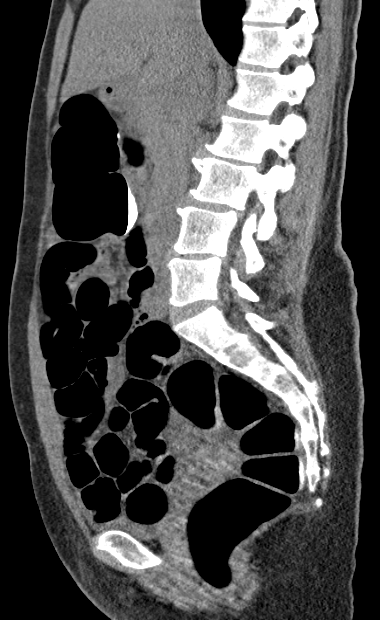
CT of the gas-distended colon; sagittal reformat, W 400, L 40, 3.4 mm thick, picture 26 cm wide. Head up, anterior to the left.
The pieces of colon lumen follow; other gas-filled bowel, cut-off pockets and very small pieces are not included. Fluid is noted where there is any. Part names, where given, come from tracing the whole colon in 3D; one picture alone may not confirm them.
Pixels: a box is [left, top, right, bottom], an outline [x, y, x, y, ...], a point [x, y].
Patient supine (face up): fluid settles along the posterior wall.
The plane lies 1 cm right of the midline. The open lumen of the colon shows in 7 places.
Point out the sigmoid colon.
Outline [155, 322, 165, 325, 172, 333, 176, 339, 176, 348, 168, 355, 162, 355, 158, 351, 151, 352, 147, 359, 156, 365, 156, 369, 152, 376, 143, 377, 137, 375, 129, 367, 128, 343, 138, 328], 2.0 cm wide; [169, 361, 213, 425], 2.9 cm wide; [221, 377, 265, 427], 2.5 cm wide.
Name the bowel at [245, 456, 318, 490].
Rectosigmoid region, 2.3 cm wide, fluid fills about 30%, contrast-tagged, about 280 HU, up to 16 mm deep, fluid at [296, 457, 318, 490].
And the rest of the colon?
Transverse colon, [52, 96, 136, 239], 4.6 cm wide, a little fluid, tagged (1000 HU), up to 8 mm deep, fluid at [125, 193, 136, 229].
Rectum, outline [238, 480, 285, 497, 287, 503, 230, 547, 223, 562, 226, 578, 214, 584, 203, 575, 196, 561, 191, 519, 198, 505, 213, 492], 3.6 cm wide.
Rectosigmoid region, [242, 414, 302, 453], 2.3 cm wide, fluid fills about 10%, near 140 HU, up to 8 mm deep, fluid at [292, 425, 302, 446].